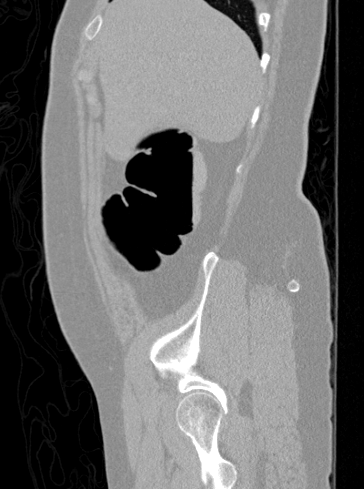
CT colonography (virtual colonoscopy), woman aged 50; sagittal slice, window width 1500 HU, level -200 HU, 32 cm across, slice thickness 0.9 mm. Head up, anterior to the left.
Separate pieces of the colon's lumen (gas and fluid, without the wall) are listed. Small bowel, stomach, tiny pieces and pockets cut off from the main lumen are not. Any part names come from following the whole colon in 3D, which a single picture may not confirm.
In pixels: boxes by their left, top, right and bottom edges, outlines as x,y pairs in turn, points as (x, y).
Position: supine, as the fluid layers on the posterior side.
The plane lies 11 cm right of the midline. One piece of colon lumen.
| Part | Place | Width | Content |
| --- | --- | --- | --- |
| ascending colon | outline (170,129,194,138,195,145,187,151,201,155,205,178,197,192,199,221,195,228,176,235,180,244,172,253,154,250,159,262,153,269,137,269,109,237,102,209,114,195,119,195,127,208,129,203,123,194,127,187,157,197,152,190,130,183,126,168,139,153,152,153,151,147,138,147,143,140) | 4.8 cm | 10% of it is fluid, not tagged, about 90 HU, up to 13 mm deep, fluid at (l=192, t=138, r=196, b=146) and (l=191, t=152, r=205, b=228) |